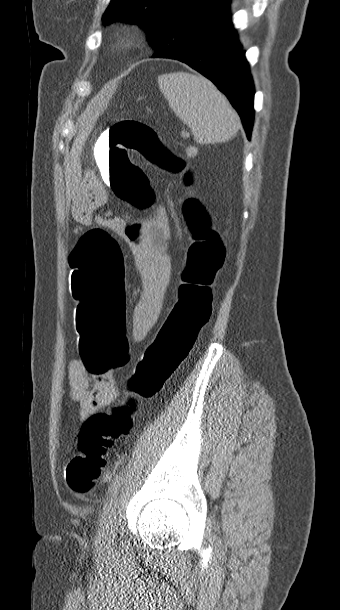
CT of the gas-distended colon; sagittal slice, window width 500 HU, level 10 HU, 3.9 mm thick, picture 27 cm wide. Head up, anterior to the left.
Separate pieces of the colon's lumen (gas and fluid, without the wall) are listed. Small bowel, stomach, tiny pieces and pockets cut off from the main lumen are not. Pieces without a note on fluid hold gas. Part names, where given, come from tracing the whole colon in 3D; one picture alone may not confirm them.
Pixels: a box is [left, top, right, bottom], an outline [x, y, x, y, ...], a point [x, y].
Patient prone (face down): fluid settles along the front wall.
The plane lies 9 cm left of the midline. The open lumen of the colon shows in 6 places.
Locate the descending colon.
Descending colon near the sigmoid colon, outline [181, 286, 209, 289, 209, 315, 200, 325, 187, 353, 159, 388, 143, 395, 132, 387, 131, 382, 138, 364, 180, 301], 2.6 cm wide; [183, 241, 224, 284], 2.5 cm wide; outline [189, 201, 193, 201, 207, 218, 206, 226, 202, 229, 213, 232, 216, 234, 216, 236, 195, 236, 198, 231, 194, 230, 191, 227, 185, 211, 185, 206], 1.4 cm wide.
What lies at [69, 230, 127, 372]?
Transverse colon, 3.7 cm wide, gas-filled; some tagged residue lies along the wall.
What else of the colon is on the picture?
Sigmoid colon near the descending colon, outline [118, 410, 126, 413, 129, 427, 125, 433, 119, 431, 115, 435, 110, 433, 100, 435, 101, 439, 110, 443, 99, 445, 103, 451, 98, 455, 104, 462, 103, 465, 98, 466, 99, 473, 90, 478, 90, 485, 85, 489, 73, 487, 67, 479, 68, 466, 76, 458, 85, 460, 89, 457, 80, 442, 84, 425, 95, 417, 112, 417], 1.9 cm wide.
Splenic flexure running into the transverse colon, outline [123, 122, 134, 122, 149, 128, 161, 149, 182, 163, 174, 169, 152, 161, 136, 147, 120, 141, 113, 144, 114, 148, 125, 151, 129, 164, 138, 168, 147, 180, 152, 199, 146, 205, 138, 205, 119, 196, 103, 179, 95, 158, 94, 146, 103, 132], 2.5 cm wide, 20% of it is fluid, tagged (1360 HU), up to 14 mm deep, fluid at [94, 127, 111, 185].